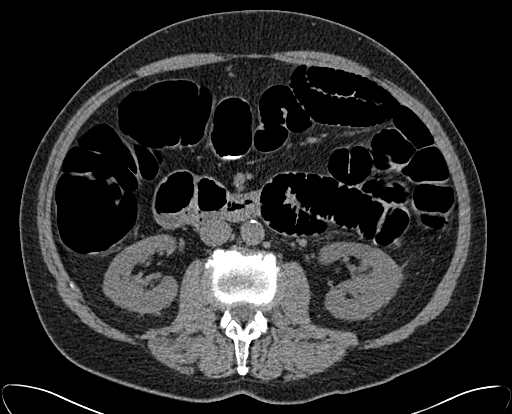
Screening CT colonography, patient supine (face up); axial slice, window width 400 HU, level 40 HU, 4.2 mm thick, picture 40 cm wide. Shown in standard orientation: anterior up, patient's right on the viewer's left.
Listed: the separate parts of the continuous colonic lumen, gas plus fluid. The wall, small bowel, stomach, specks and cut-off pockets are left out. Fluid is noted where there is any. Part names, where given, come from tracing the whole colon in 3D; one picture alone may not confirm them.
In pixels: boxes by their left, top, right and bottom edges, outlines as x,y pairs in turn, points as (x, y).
Height: about 6 cm above the iliac crests. Colon lumen: 7 pieces.
1. Ascending colon, on the patient's right: (l=57, t=177, r=135, b=251); 4.6 cm wide.
2. Upper cecum or lowest ascending colon, on the patient's right: outline (104,126,116,135,132,159,134,171,125,161,122,162,134,178,132,187,124,187,115,174,104,175,95,168,64,169,65,159,74,148,96,156,105,155,101,150,81,144,82,139,90,131); 1.9 cm wide.
3. Transverse colon, on the patient's right: (l=120, t=82, r=210, b=145); 4.2 cm wide.
4. Upper cecum or lowest ascending colon, on the patient's right: (l=137, t=150, r=156, b=178); 1.3 cm wide.
5. Transverse colon, near the midline: (l=212, t=99, r=250, b=159); 2.8 cm wide; fluid fills about 5%, tagged (430 HU), up to 5 mm deep, fluid at (l=223, t=154, r=239, b=159).
6. Descending colon, on the patient's left: (l=415, t=186, r=452, b=209); 1.8 cm wide.
7. Descending colon, on the patient's left: (l=425, t=218, r=440, b=225); 0.5 cm wide.
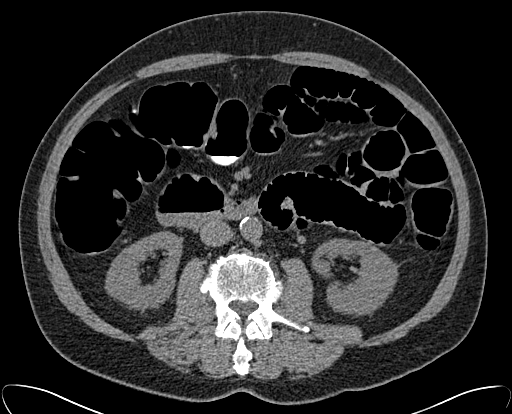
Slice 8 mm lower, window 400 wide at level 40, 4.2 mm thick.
Colon lumen: 5 pieces.
1. Ascending colon near the cecum, on the patient's right: outline (96,122,104,123,104,128,120,140,126,137,114,124,136,138,155,143,162,152,162,165,151,180,146,180,135,167,133,179,140,190,133,198,128,198,115,184,110,186,109,201,125,206,122,213,114,216,115,234,102,249,82,251,68,244,65,235,71,235,72,229,57,217,58,184,62,179,66,184,82,179,79,172,62,173,62,163,69,149,82,155,89,153,74,145,74,141); 3.9 cm wide.
2. Transverse colon, on the patient's right: (l=139, t=84, r=215, b=145); 4.0 cm wide.
3. Transverse colon, near the midline: (l=208, t=101, r=246, b=164); 2.1 cm wide; 15% of it is fluid, tagged (470 HU), up to 9 mm deep, fluid at (l=211, t=154, r=237, b=164).
4. Descending colon, on the patient's left: (l=413, t=189, r=450, b=234); 2.7 cm wide.
5. Descending colon, on the patient's left: (l=419, t=237, r=436, b=248); 0.8 cm wide.
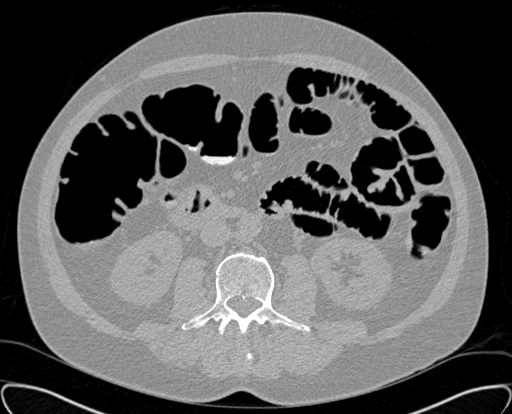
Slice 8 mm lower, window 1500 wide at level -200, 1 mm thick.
The open lumen of the colon shows in 4 places.
1. Ascending colon near the cecum, on the patient's right: (l=55, t=112, r=156, b=242); 4.8 cm wide.
2. Transverse colon, on the patient's right: outline (193,85,208,88,214,97,219,96,213,116,217,124,222,120,227,103,235,105,242,116,236,134,236,152,229,162,204,160,202,140,195,145,182,143,155,129,143,113,142,105,149,96,157,95,161,100,169,91); 4.2 cm wide; about 5% fluid, tagged bright, near 460 HU, up to 7 mm deep, fluid at (l=202, t=155, r=233, b=163).
3. Cecum near the ascending colon, on the patient's right: (l=160, t=140, r=185, b=177); 2.0 cm wide.
4. Descending colon, on the patient's left: (l=412, t=196, r=449, b=256); 2.2 cm wide.